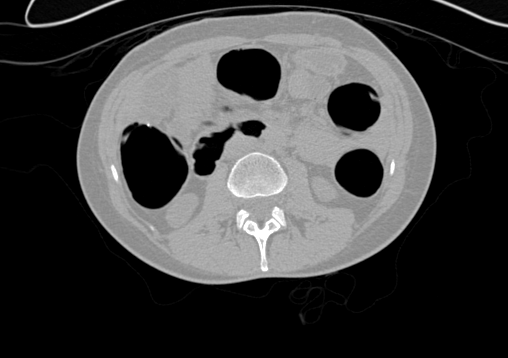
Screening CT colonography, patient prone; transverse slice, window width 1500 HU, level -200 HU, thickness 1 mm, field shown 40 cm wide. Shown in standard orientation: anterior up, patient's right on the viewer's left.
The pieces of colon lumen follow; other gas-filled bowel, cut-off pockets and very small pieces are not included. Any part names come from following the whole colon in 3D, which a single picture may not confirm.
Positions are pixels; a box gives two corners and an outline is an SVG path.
Level: about 7 cm above the iliac crests. The open lumen of the colon shows in 4 places.
| Part | Side | Place | Width | Content |
| --- | --- | --- | --- | --- |
| ascending colon near the right colic (hepatic) flexure | on the patient's right | x1=121 y1=123 x2=187 y2=208 | 4.6 cm | filled with gas |
| transverse colon | near the midline | x1=217 y1=49 x2=279 y2=99 | 3.7 cm | filled with gas |
| transverse colon | on the patient's left | x1=328 y1=83 x2=379 y2=130 | 3.3 cm | no fluid |
| descending colon | on the patient's left | x1=335 y1=149 x2=382 y2=196 | 3.5 cm | filled with gas |